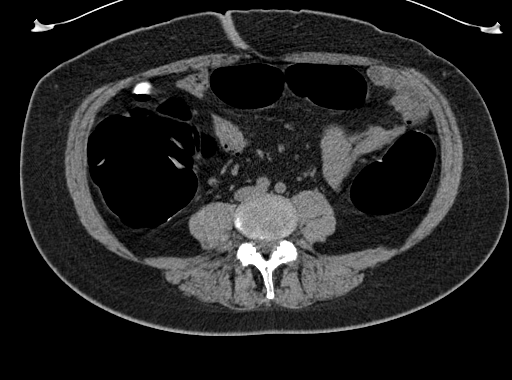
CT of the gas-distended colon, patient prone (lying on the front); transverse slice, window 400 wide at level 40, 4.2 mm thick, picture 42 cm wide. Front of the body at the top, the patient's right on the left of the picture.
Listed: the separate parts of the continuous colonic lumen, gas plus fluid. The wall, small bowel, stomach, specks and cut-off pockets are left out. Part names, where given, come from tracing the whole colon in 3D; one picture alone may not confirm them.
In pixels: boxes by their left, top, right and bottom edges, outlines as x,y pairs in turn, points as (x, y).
Height: about 2 cm above the iliac crests. The open lumen of the colon shows in 6 places.
| Part | Side | Place | Width | Content |
| --- | --- | --- | --- | --- |
| ascending colon near the cecum | on the patient's right | (l=88, t=117, r=196, b=225) | 6.1 cm | filled with gas |
| transverse colon | on the patient's right | (l=136, t=84, r=148, b=98) | 0.9 cm | 90% of it is fluid, tagged bright, near 580 HU, up to 10 mm deep, fluid at (l=136, t=84, r=148, b=95) |
| cecum | on the patient's right | outline (174,101,179,101,185,106,187,110,187,117,181,118,179,116,167,112,160,111,159,109,161,107) | 1.2 cm | no fluid |
| sigmoid colon | near the midline | (l=211, t=65, r=281, b=107) | 3.4 cm | filled with gas |
| sigmoid colon | on the patient's left | (l=289, t=65, r=365, b=106) | 3.3 cm | no fluid |
| descending colon | on the patient's left | outline (412,133,425,136,433,149,431,166,417,197,397,209,383,212,361,209,352,196,358,176,374,163,383,164,390,149) | 4.0 cm | no fluid |